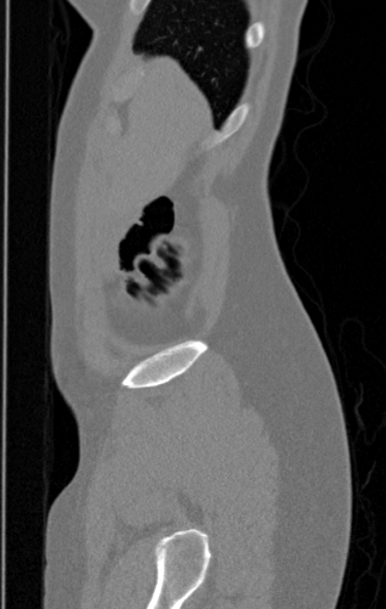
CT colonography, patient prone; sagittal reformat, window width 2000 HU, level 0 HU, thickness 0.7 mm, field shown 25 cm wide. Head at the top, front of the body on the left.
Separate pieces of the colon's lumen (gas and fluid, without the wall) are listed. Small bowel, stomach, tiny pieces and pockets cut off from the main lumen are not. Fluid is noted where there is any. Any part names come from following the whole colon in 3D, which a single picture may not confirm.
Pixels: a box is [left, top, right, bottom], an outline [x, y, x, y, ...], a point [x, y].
The plane lies 13 cm right of the midline. 2 separate pieces of colon lumen.
1. Ascending colon: [140, 261, 162, 288]; 0.7 cm wide.
2. Ascending colon: [166, 256, 177, 276]; 0.6 cm wide.